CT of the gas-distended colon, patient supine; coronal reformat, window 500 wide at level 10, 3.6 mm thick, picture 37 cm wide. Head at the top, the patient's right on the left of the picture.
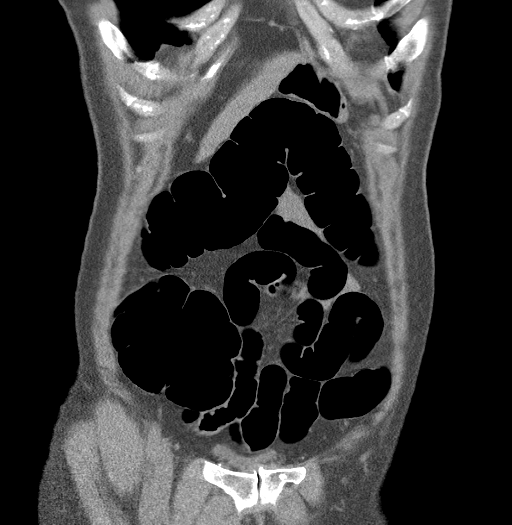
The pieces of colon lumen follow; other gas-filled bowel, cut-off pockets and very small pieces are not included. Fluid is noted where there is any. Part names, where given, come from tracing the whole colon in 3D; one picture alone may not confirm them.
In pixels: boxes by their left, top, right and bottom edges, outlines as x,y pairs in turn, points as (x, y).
3 separate pieces of colon lumen.
1. Cecum, on the patient's right: (l=112, t=276, r=239, b=408); 5.7 cm wide.
2. Transverse colon, across the midline: outline (277,98,304,104,332,122,336,147,342,147,347,169,356,176,353,195,367,210,371,256,363,257,365,249,351,257,349,245,342,249,329,240,325,229,334,222,322,227,310,214,306,198,318,191,300,188,297,179,305,171,290,171,290,148,284,146,283,161,274,162,286,171,285,186,252,233,230,246,203,246,195,256,185,252,181,265,153,265,144,234,152,233,148,215,155,198,168,193,175,204,176,179,205,172,225,199,210,169,212,159,228,141,238,147,231,137,235,128,246,117,251,121,261,103); 4.2 cm wide.
3. Sigmoid colon, on the patient's left: (l=320, t=371, r=387, b=417); 2.8 cm wide.